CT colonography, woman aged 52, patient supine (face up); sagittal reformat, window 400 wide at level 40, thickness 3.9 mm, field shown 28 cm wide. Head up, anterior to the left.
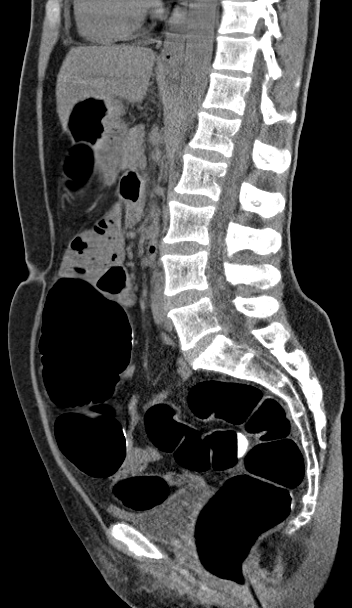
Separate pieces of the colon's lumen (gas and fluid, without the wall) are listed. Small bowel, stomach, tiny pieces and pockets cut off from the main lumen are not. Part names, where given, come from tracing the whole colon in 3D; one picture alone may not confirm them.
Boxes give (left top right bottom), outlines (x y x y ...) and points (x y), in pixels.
The plane lies in the midline. 11 separate pieces of colon lumen.
1. Cecum: (40 279 130 404); 6.7 cm wide; filled with gas.
2. Transverse colon: (55 414 129 476); 4.0 cm wide; under 5% fluid, up to 5 mm deep, fluid at (124 438 129 448).
3. Transverse colon running into the hepatic flexure: (67 148 89 177); 1.4 cm wide; filled with gas.
4. Sigmoid colon: (121 478 166 509); 2.4 cm wide; no fluid.
5. Sigmoid colon: outline (156 406 166 407 171 412 170 419 186 428 170 450 163 449 157 445 148 433 146 423 147 414); 2.2 cm wide; gas only.
6. Sigmoid colon: (175 431 208 470); 2.3 cm wide; gas-filled, no fluid.
7. Sigmoid colon: (189 382 259 423); 2.7 cm wide; gas-filled, no fluid.
8. Rectum: outline (239 476 284 490 290 501 286 515 258 532 239 558 237 580 218 575 206 566 197 536 205 509 231 479); 4.5 cm wide; gas-filled, no fluid.
9. Sigmoid colon: (212 432 234 469); 1.6 cm wide; gas, with bright residue at its wall.
10. Sigmoid colon: outline (268 400 271 400 278 405 282 410 282 421 286 421 288 424 287 432 282 436 272 438 264 437 276 429 276 426 255 431 249 431 247 428 249 422); 1.8 cm wide; no fluid.
11. Upper rectum or lowest sigmoid colon: (247 441 302 486); 3.1 cm wide; gas-filled, no fluid.